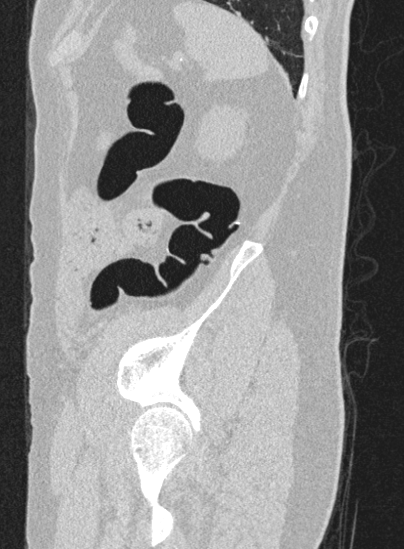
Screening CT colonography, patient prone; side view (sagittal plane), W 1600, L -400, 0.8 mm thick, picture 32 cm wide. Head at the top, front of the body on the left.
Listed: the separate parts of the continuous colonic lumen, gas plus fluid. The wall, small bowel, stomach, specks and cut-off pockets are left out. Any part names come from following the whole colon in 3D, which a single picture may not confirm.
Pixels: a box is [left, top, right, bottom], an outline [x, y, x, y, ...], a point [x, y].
The plane lies 10 cm left of the midline. 2 separate pieces of colon lumen.
Descending colon near the sigmoid colon at outline [177, 179, 230, 188, 238, 209, 227, 227, 236, 224, 236, 228, 209, 254, 200, 253, 200, 261, 190, 275, 170, 290, 156, 295, 132, 295, 117, 285, 118, 293, 112, 303, 93, 307, 93, 283, 112, 263, 124, 259, 148, 263, 156, 279, 167, 288, 160, 264, 167, 257, 186, 263, 169, 250, 174, 231, 181, 225, 192, 225, 213, 239, 199, 225, 210, 217, 208, 211, 184, 220, 154, 202, 154, 189]: 3.0 cm wide, gas only. Descending colon at outline [142, 83, 167, 87, 173, 97, 163, 103, 178, 105, 183, 114, 182, 123, 161, 160, 137, 169, 135, 178, 124, 191, 104, 199, 99, 195, 98, 180, 113, 144, 128, 133, 155, 134, 148, 128, 134, 126, 128, 116, 130, 92]: 3.0 cm wide, filled with gas.